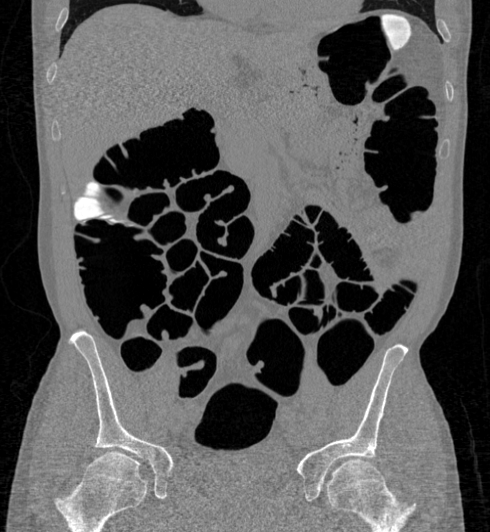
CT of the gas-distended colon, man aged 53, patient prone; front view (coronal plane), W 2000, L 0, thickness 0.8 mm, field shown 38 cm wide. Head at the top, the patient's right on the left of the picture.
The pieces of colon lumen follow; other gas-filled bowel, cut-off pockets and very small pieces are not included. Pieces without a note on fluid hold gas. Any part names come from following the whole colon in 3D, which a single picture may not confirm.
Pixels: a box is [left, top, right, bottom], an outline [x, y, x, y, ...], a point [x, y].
The open lumen of the colon shows in 10 places.
Loop of colon, on the patient's right, at outline [88, 183, 94, 183, 98, 186, 97, 195, 94, 197, 99, 203, 101, 210, 103, 211, 101, 215, 109, 215, 110, 217, 101, 218, 99, 215, 85, 220, 79, 220, 75, 217, 75, 202, 77, 198, 84, 194, 86, 184]: 1.9 cm wide, fluid-filled, almost no gas, tagged (1000 HU). Loop of colon, on the patient's right, at outline [91, 220, 139, 229, 132, 235, 134, 240, 149, 240, 162, 251, 149, 256, 162, 265, 160, 273, 166, 279, 161, 291, 164, 300, 153, 308, 141, 303, 138, 308, 142, 317, 130, 319, 119, 338, 107, 333, 100, 317, 88, 305, 80, 275, 80, 270, 87, 268, 79, 264, 84, 258, 77, 257, 74, 236, 93, 243, 101, 241, 98, 236, 76, 230, 78, 224, 87, 226]: 5.4 cm wide, gas, with bright residue at its wall. Loop of colon, on the patient's right, at outline [191, 108, 203, 110, 213, 121, 209, 132, 214, 134, 218, 151, 215, 166, 199, 173, 192, 168, 191, 176, 180, 175, 179, 181, 171, 186, 165, 177, 163, 188, 102, 183, 94, 177, 102, 158, 118, 171, 108, 156, 110, 148, 117, 145, 128, 159, 123, 143, 139, 140, 142, 132, 170, 121, 184, 120, 183, 114]: 4.1 cm wide. Loop of colon, on the patient's right, at [107, 188, 120, 200]: 0.6 cm wide. Loop of colon, near the midline, at [195, 384, 276, 448]: 4.8 cm wide. Loop of colon, near the midline, at [247, 319, 303, 395]: 3.2 cm wide. Loop of colon, on the patient's left, at outline [383, 14, 404, 17, 410, 26, 410, 36, 403, 46, 392, 49, 380, 20, 379, 28, 389, 58, 376, 79, 364, 82, 359, 102, 343, 103, 334, 95, 328, 74, 320, 68, 319, 62, 330, 58, 329, 54, 318, 53, 320, 41, 344, 26, 370, 16, 380, 19]: 4.5 cm wide, about 15% fluid, tagged (780 HU), fluid at [380, 14, 410, 49]. Loop of colon, on the patient's left, at [318, 320, 373, 385]: 3.8 cm wide. Loop of colon, on the patient's left, at [364, 87, 437, 222]: 4.4 cm wide. Loop of colon, on the patient's left, at outline [397, 76, 401, 77, 402, 81, 405, 84, 404, 87, 381, 101, 374, 100, 372, 96, 376, 88, 384, 81]: 1.2 cm wide.